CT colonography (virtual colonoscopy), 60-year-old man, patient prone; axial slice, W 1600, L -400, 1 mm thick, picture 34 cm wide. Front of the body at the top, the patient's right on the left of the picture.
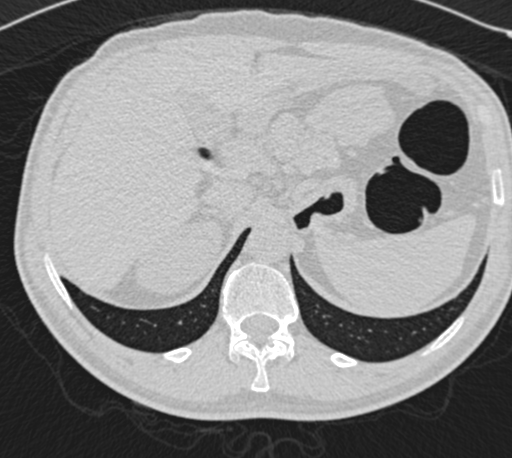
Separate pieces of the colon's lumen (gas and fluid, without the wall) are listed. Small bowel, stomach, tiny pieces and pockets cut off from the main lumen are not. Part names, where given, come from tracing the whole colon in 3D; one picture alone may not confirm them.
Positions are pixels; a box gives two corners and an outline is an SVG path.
The slice lies about 14 cm above the top of the iliac crests. 2 separate pieces of colon lumen.
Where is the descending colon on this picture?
On the patient's left, outline M394 157L408 171L434 183L440 197L435 211L431 212L422 205L421 216L417 219L419 224L403 232H390L377 226L366 206L369 181L376 174L386 173V168L395 164Z, 3.6 cm wide, gas only.
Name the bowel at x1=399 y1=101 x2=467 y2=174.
Transverse colon near the splenic flexure, 4.2 cm wide, gas only.